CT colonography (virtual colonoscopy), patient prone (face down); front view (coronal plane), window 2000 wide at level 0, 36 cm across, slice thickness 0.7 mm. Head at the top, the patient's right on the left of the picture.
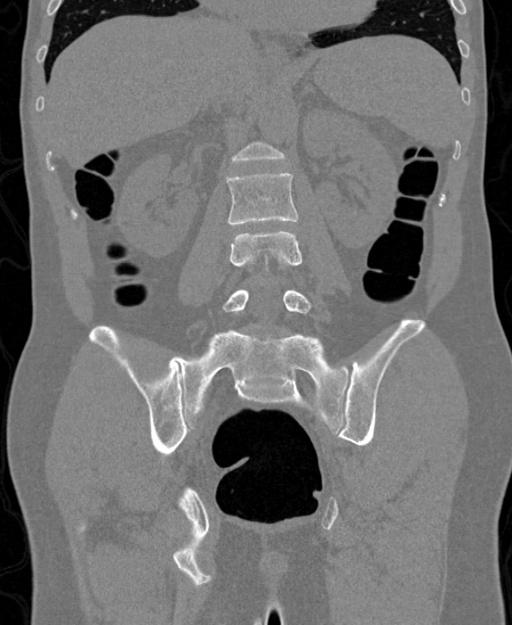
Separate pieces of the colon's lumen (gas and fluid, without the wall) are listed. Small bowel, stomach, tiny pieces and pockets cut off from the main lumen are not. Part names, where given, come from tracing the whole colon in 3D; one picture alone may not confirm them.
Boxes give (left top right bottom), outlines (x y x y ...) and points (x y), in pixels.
The open lumen of the colon shows in 9 places.
| Part | Side | Place | Width | Content |
| --- | --- | --- | --- | --- |
| right colic (hepatic) flexure running into the ascending colon | on the patient's right | (76 170 112 219) | 2.2 cm | no fluid |
| right colic (hepatic) flexure | on the patient's right | outline (101 155 105 155 113 164 109 174 103 174 94 169 89 169 85 166 93 159) | 1.2 cm | no fluid |
| ascending colon | on the patient's right | (109 246 122 256) | 0.7 cm | no fluid |
| ascending colon near the cecum | on the patient's right | (117 286 144 304) | 1.4 cm | gas only |
| ascending colon | on the patient's right | (118 264 135 273) | 0.6 cm | filled with gas |
| rectum | near the midline | (213 410 321 522) | 5.1 cm | gas only |
| descending colon | on the patient's left | (363 221 422 301) | 3.0 cm | gas only |
| descending colon | on the patient's left | (395 197 424 220) | 1.4 cm | no fluid |
| descending colon | on the patient's left | (399 161 437 196) | 2.3 cm | gas-filled, no fluid |